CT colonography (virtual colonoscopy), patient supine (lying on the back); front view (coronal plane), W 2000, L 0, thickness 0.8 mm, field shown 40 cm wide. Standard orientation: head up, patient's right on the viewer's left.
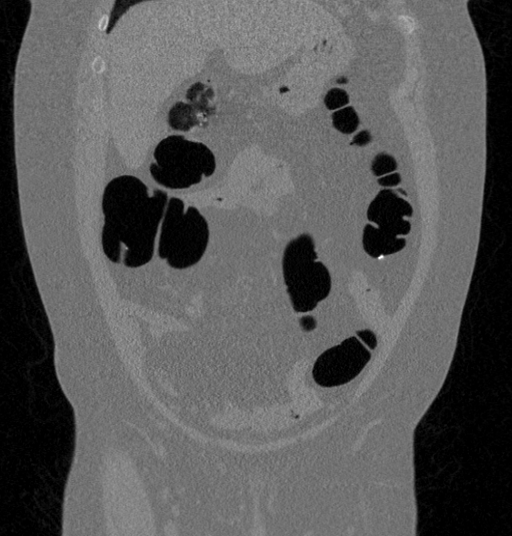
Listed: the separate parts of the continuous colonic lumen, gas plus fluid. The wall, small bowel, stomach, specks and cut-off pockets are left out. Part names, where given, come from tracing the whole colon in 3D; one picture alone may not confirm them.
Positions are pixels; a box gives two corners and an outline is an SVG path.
13 separate pieces of colon lumen.
1. Loop of colon, on the patient's right: x1=103 y1=176 x2=166 y2=265; 4.0 cm wide; no fluid.
2. Loop of colon, on the patient's right: x1=151 y1=136 x2=214 y2=188; 3.5 cm wide; gas-filled, no fluid.
3. Loop of colon, on the patient's right: x1=159 y1=199 x2=207 y2=266; 3.5 cm wide; gas only.
4. Loop of colon, on the patient's right: outline M195 87L209 88V96L215 109L206 115L203 127H199L198 125L194 127L192 125L188 128H175L171 123L172 115L170 112L176 108L180 102H190L191 89Z; 1.9 cm wide; part gas, part fluid.
5. Loop of colon, on the patient's left: x1=283 y1=236 x2=329 y2=311; 3.2 cm wide; gas only.
6. Loop of colon, on the patient's left: outline M352 337L368 352L367 361L346 382L330 386L319 384L313 373L318 358L328 349L340 345Z; 2.7 cm wide; no fluid.
7. Loop of colon, on the patient's left: x1=325 y1=89 x2=347 y2=108; 1.4 cm wide; filled with gas.
8. Loop of colon, on the patient's left: x1=333 y1=107 x2=357 y2=132; 1.8 cm wide; gas-filled, no fluid.
9. Loop of colon, on the patient's left: x1=354 y1=132 x2=368 y2=143; 0.7 cm wide; gas-filled, no fluid.
10. Loop of colon, on the patient's left: x1=358 y1=331 x2=375 y2=347; 0.8 cm wide; gas only.
11. Loop of colon, on the patient's left: x1=363 y1=190 x2=411 y2=256; 2.5 cm wide; filled with gas.
12. Loop of colon, on the patient's left: x1=373 y1=156 x2=394 y2=174; 1.3 cm wide; filled with gas.
13. Loop of colon, on the patient's left: x1=379 y1=173 x2=399 y2=185; 0.8 cm wide; filled with gas.